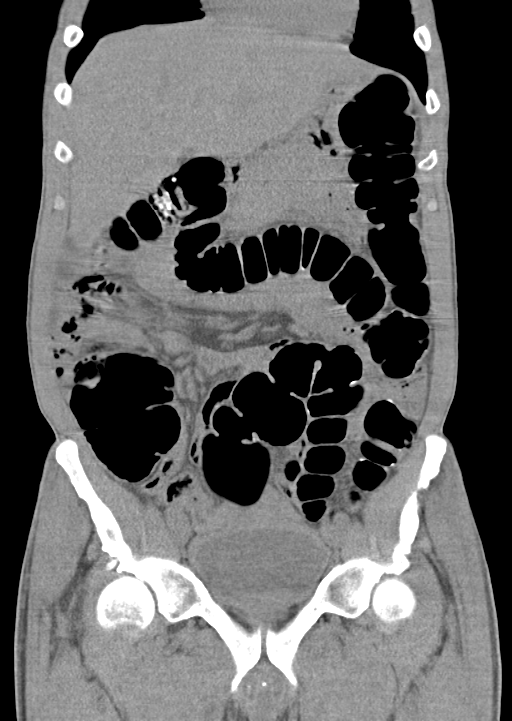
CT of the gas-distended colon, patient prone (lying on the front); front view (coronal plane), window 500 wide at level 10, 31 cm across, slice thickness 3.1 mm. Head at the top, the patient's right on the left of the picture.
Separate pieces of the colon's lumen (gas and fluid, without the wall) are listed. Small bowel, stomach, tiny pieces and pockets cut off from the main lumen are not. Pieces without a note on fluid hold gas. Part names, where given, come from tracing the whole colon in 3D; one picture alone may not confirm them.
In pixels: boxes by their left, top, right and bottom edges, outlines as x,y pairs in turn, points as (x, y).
The open lumen of the colon shows in 23 places.
1. Cecum, on the patient's right: outline (119,355,134,356,168,370,171,384,162,384,161,388,171,397,150,402,142,410,153,416,156,409,168,407,178,419,175,440,164,451,154,450,152,455,157,458,145,475,134,480,117,474,99,457,85,433,102,429,97,424,82,427,71,406,75,387,87,392,96,389,113,357); 3.5 cm wide.
2. Ascending colon near the right colic (hepatic) flexure, on the patient's right: (l=113, t=220, r=134, b=247); 0.9 cm wide.
3. Ascending colon near the right colic (hepatic) flexure, on the patient's right: (l=129, t=202, r=159, b=235); 1.4 cm wide.
4. Right colic (hepatic) flexure, near the midline: outline (197,159,212,159,222,167,222,178,214,180,213,185,215,188,223,190,224,202,223,208,218,212,187,222,189,216,204,205,199,202,191,202,185,196,186,190,180,182,180,177,176,175,186,164); 2.0 cm wide.
5. Transverse colon running into the right colic (hepatic) flexure, near the midline: outline (210,224,217,226,217,234,194,256,203,259,212,249,217,256,220,248,223,250,232,246,242,282,242,286,235,290,226,290,222,283,215,290,211,287,192,287,188,277,180,277,177,273,180,266,177,260,180,252,176,245,178,237,184,232,195,231); 1.8 cm wide.
6. Sigmoid colon, near the midline: outline (296,344,328,353,350,348,360,372,346,385,358,389,358,398,345,412,312,415,310,400,336,391,331,385,314,390,324,364,313,359,306,393,287,392,302,405,300,433,284,444,273,444,256,429,239,439,240,445,265,452,266,470,253,500,237,500,219,491,207,474,205,443,221,436,214,417,227,408,243,419,233,398,237,387,256,373,276,385,271,364); 3.2 cm wide.
7. Transverse colon, near the midline: (l=243, t=239, r=265, b=281); 1.2 cm wide.
8. Transverse colon, near the midline: (l=264, t=231, r=277, b=271); 0.7 cm wide.
9. Transverse colon, on the patient's left: (l=280, t=227, r=299, b=271); 1.2 cm wide.
10. Sigmoid colon, on the patient's left: (l=298, t=476, r=332, b=498); 1.3 cm wide.
11. Transverse colon, on the patient's left: (l=303, t=229, r=317, b=265); 0.7 cm wide.
12. Sigmoid colon, on the patient's left: (l=304, t=502, r=322, b=519); 0.9 cm wide.
13. Sigmoid colon, on the patient's left: (l=306, t=447, r=343, b=472); 1.6 cm wide.
14. Sigmoid colon, on the patient's left: (l=308, t=420, r=344, b=441); 1.3 cm wide.
15. Transverse colon, on the patient's left: outline (326,236,338,241,348,250,348,253,338,268,329,277,318,278,312,274,312,266,319,251,321,241,323,237); 1.6 cm wide.
16. Transverse colon, on the patient's left: outline (352,258,361,259,369,267,371,273,360,286,350,292,345,299,340,301,336,298,331,288,331,284,339,277); 1.4 cm wide.
17. Left colic (splenic) flexure running into the transverse colon, on the patient's left: outline (381,77,402,83,397,88,407,102,396,114,413,124,410,141,381,142,409,147,386,150,383,159,412,159,411,174,390,179,394,186,411,180,416,186,415,196,407,198,415,208,406,218,417,235,412,244,418,246,423,275,412,281,387,277,371,244,371,233,387,224,370,219,377,205,364,208,356,200,360,186,376,184,373,176,354,178,350,163,377,153,361,150,363,142,347,144,340,128,349,103,356,104,369,86,389,84); 2.8 cm wide.
18. Transverse colon, on the patient's left: outline (376,278,382,287,383,299,374,312,367,316,356,318,348,308,360,293); 1.4 cm wide.
19. Sigmoid colon, on the patient's left: (l=355, t=462, r=383, b=488); 1.5 cm wide.
20. Sigmoid colon near the descending colon, on the patient's left: (l=363, t=445, r=393, b=463); 0.7 cm wide.
21. Junction of the sigmoid and descending colon, on the patient's left: outline (381,402,393,405,401,418,407,424,411,424,413,426,412,427,409,424,406,426,406,432,409,437,406,434,402,437,401,446,396,446,393,442,390,442,385,438,378,436,377,434,370,433,366,429,365,421,370,409,375,404); 2.0 cm wide.
22. Transverse colon, on the patient's left: (l=371, t=313, r=426, b=376); 2.3 cm wide.
23. Transverse colon, on the patient's left: (l=394, t=284, r=426, b=313); 1.5 cm wide.